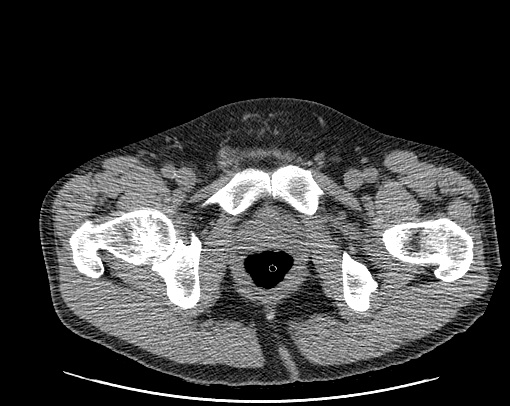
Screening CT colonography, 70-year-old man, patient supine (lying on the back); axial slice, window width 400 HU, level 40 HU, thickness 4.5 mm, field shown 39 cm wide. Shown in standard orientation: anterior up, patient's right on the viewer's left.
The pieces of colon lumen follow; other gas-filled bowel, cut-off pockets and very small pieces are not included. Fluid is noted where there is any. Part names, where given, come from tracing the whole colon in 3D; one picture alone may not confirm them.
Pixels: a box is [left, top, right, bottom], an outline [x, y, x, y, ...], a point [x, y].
Level: about 18 cm below the top of the iliac crests. Colon lumen: one piece.
| Part | Side | Place | Width |
| --- | --- | --- | --- |
| rectum | near the midline | outline [269, 252, 274, 255, 276, 253, 284, 254, 290, 259, 290, 265, 280, 275, 281, 278, 275, 282, 260, 284, 248, 269, 247, 261, 249, 258] | 2.3 cm |